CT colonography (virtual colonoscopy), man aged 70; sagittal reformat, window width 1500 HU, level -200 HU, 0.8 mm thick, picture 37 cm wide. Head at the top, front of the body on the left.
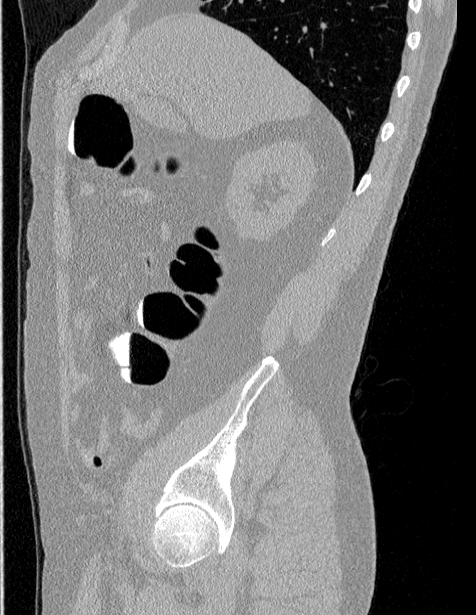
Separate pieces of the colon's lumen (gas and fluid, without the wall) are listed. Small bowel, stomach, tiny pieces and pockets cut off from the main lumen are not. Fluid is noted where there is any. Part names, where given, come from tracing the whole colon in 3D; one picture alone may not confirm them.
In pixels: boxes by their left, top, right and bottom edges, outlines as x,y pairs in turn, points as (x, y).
Position: prone, as the fluid layers on the front side.
The plane lies 8 cm right of the midline. Colon lumen: 7 pieces.
Transverse colon at (l=68, t=94, r=132, b=167): 4.2 cm wide, fluid fills about 5%, contrast-tagged, about 900 HU, up to 6 mm deep, fluid at (l=68, t=124, r=75, b=154). Cecum at (l=112, t=334, r=168, b=384): 3.0 cm wide, 30% of it is fluid, tagged bright, near 960 HU, up to 16 mm deep, fluid at (l=112, t=335, r=132, b=365) and (l=122, t=368, r=132, b=382). Transverse colon near the right colic (hepatic) flexure at (l=121, t=159, r=133, b=173): 0.7 cm wide. Ascending colon at (l=137, t=293, r=198, b=338): 3.2 cm wide, 5% of it is fluid, tagged bright, near 910 HU, up to 6 mm deep, fluid at (l=137, t=301, r=144, b=321). Ascending colon at (l=170, t=244, r=220, b=293): 2.7 cm wide. Ascending colon at (l=185, t=295, r=203, b=316): 0.7 cm wide. Ascending colon at outline (199,228,204,228,206,230,207,229,212,234,217,243,216,248,210,248,199,242,198,238,196,238,197,236,195,235,197,232,196,231): 1.1 cm wide.